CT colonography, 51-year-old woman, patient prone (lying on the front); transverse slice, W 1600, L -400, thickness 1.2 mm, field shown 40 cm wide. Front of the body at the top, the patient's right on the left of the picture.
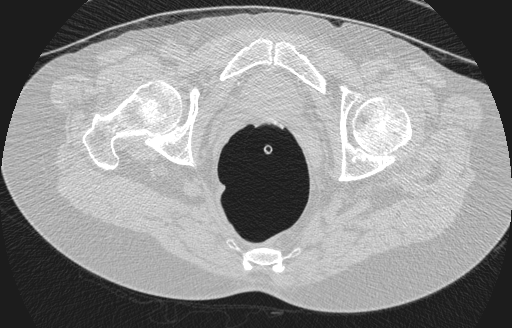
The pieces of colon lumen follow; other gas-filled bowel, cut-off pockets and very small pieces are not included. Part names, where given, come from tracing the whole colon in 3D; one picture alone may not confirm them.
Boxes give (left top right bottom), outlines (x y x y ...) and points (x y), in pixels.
Level: about 13 cm below the iliac crests. The open lumen of the colon shows in one place.
1. Rectum near the sigmoid colon, across the midline: (218 125 308 241); 6.5 cm wide; no fluid.